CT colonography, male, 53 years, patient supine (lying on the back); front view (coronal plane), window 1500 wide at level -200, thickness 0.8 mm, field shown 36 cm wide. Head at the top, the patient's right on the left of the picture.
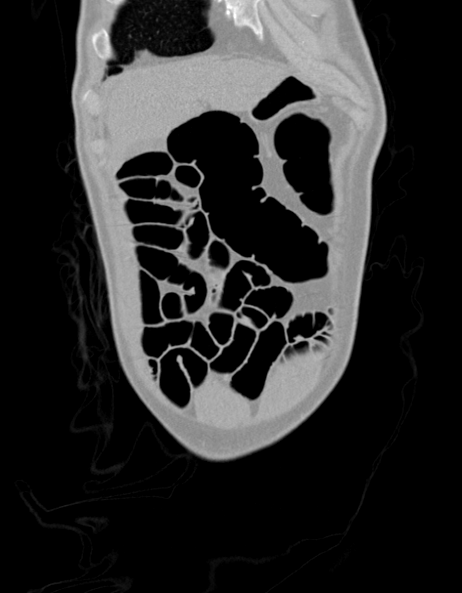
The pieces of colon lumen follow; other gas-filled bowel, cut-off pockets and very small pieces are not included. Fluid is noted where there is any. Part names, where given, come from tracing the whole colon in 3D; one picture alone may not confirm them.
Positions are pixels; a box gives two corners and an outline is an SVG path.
The open lumen of the colon shows in 2 places.
1. Transverse colon running into the right colic (hepatic) flexure, across the midline: outline M214 111L233 115L251 129L257 141V154L252 157L258 160L262 175L260 182L250 188L261 187L265 195L260 203L273 198L295 214L301 227L315 232L316 242L327 247L324 275L303 281L284 280L256 260L254 253L242 255L214 233L210 213L202 207L199 188L205 175L197 160L177 161L168 150V137L174 129Z; 4.7 cm wide.
2. Transverse colon, on the patient's left: x1=275 y1=114 x2=332 y2=213; 3.7 cm wide.